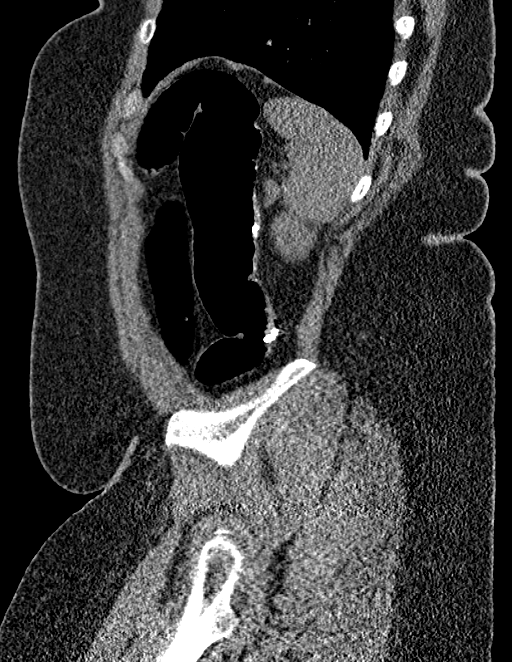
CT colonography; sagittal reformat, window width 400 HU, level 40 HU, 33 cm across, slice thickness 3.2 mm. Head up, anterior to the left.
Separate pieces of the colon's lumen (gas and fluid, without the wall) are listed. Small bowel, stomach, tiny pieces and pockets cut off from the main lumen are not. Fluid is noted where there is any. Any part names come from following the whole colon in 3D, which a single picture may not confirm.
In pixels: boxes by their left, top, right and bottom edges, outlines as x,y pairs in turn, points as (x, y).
The fluid lies against the back wall of the bowel, so the patient is supine (face up).
The plane lies 8 cm left of the midline. Colon lumen: 2 pieces.
1. Colon: outline (200,72,235,79,256,102,251,126,259,143,248,158,253,177,245,184,252,185,251,220,257,229,244,278,280,318,278,333,258,361,216,381,199,376,202,358,221,340,240,342,246,334,219,328,195,275,195,225,180,157,205,112,202,100,185,130,174,128,181,138,171,159,148,166,140,157,144,128,159,99); 4.4 cm wide; 5% of it is fluid, up to 13 mm deep, fluid at (l=250, t=220, r=257, b=238) and (l=261, t=298, r=280, b=356).
2. Colon: outline (170,209,177,210,183,222,181,229,190,294,189,316,183,314,180,318,181,323,189,322,185,353,175,351,169,341,148,253,148,241,157,230,162,214); 2.3 cm wide.